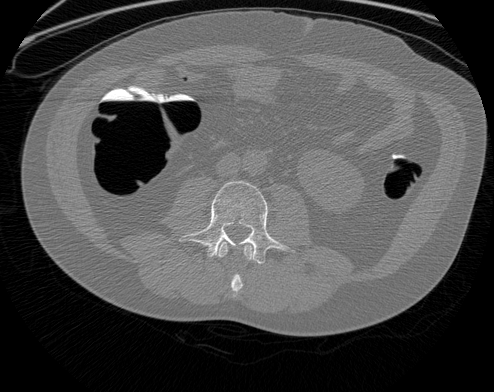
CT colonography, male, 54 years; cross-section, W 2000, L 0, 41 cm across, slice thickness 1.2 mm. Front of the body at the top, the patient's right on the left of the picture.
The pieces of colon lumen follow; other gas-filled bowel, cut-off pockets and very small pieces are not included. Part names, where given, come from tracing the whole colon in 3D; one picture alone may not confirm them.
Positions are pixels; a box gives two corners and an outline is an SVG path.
Position: prone, as the fluid layers on the front side.
Level: about 3 cm above the top of the iliac crests. The open lumen of the colon shows in 2 places.
| Part | Side | Place | Width | Content |
| --- | --- | --- | --- | --- |
| ascending colon running into the cecum | on the patient's right | outline M131 86L167 97L189 96L199 108L200 117L195 128L181 133L158 103L169 139L164 152L166 161L146 182L135 179L138 187L134 191L119 194L105 189L97 178L95 146L101 138L93 132L92 124L96 118L108 122L116 119V113L100 112L101 100L114 89Z | 5.4 cm | 15% of it is fluid, tagged bright, near 910 HU, up to 16 mm deep, fluid at x1=101 y1=86 x2=193 y2=104 |
| descending colon | on the patient's left | outline M396 160H403L406 162V164H416L419 167L420 172L417 175L412 170L411 172L413 181L410 179L409 180V184L405 187L402 195L399 197H390L386 193L384 183L388 174L402 168L395 162Z | 1.8 cm | gas-filled; some tagged residue lies along the wall |